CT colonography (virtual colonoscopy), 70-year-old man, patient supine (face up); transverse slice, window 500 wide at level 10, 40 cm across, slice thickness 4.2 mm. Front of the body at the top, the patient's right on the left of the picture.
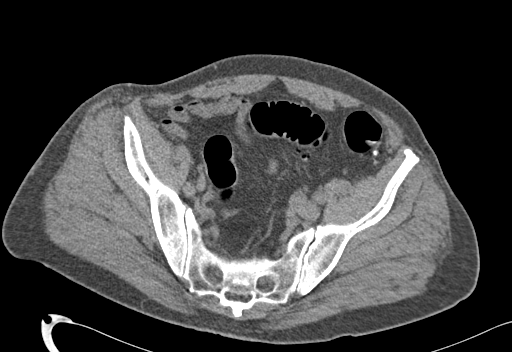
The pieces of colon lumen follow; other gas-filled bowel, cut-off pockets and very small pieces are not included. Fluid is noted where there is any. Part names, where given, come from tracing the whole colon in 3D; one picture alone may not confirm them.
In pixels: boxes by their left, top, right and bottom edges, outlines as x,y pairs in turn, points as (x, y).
The slice lies about 9 cm below the iliac crests. 3 separate pieces of colon lumen.
1. Sigmoid colon, on the patient's right: (l=205, t=136, r=234, b=185); 1.9 cm wide.
2. Sigmoid colon, on the patient's left: outline (280,102,306,108,309,111,310,119,317,116,323,125,321,132,309,141,303,142,298,136,292,138,286,130,283,130,281,134,274,130,270,132,259,130,251,115,254,107,264,103,269,110,271,103,276,106); 2.1 cm wide.
3. Sigmoid colon, on the patient's left: (l=346, t=112, r=380, b=150); 2.1 cm wide.
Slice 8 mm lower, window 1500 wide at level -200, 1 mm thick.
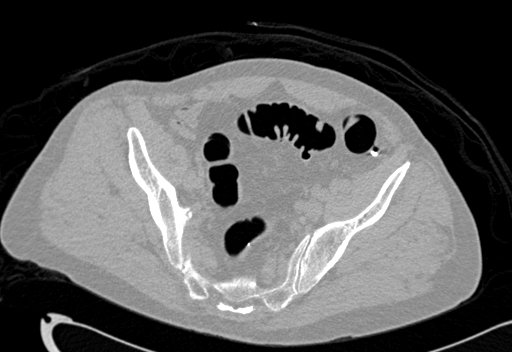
Colon lumen: 6 pieces.
1. Sigmoid colon, on the patient's right: (l=204, t=134, r=228, b=160); 1.6 cm wide.
2. Sigmoid colon, near the midline: (l=210, t=165, r=237, b=205); 1.8 cm wide.
3. Sigmoid colon near the rectum, near the midline: outline (254,218,262,221,263,229,248,241,238,252,229,253,225,243,227,231,236,223,244,221,251,222); 1.8 cm wide.
4. Sigmoid colon, near the midline: (l=238, t=115, r=248, b=133); 0.6 cm wide.
5. Sigmoid colon, on the patient's left: outline (282,103,286,103,290,109,295,106,306,116,315,117,317,119,314,128,320,133,325,124,330,126,334,132,332,144,320,149,311,147,306,151,309,156,304,158,302,154,305,146,295,145,299,134,297,132,289,139,291,133,288,132,289,126,286,123,281,127,281,136,277,124,272,128,275,138,256,134,248,111,254,114,258,105,271,106); 1.8 cm wide.
6. Sigmoid colon, on the patient's left: (l=345, t=115, r=375, b=152); 2.2 cm wide.
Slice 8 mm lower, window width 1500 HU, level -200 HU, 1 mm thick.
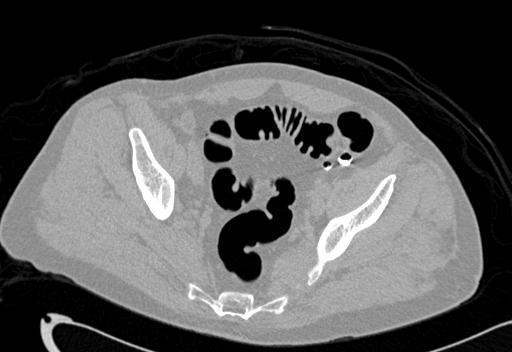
Colon lumen: 8 pieces.
1. Sigmoid colon, near the midline: (l=204, t=140, r=231, b=161); 1.4 cm wide.
2. Sigmoid colon, near the midline: (l=211, t=121, r=229, b=136); 1.1 cm wide.
3. Sigmoid colon, near the midline: outline (221,169,229,169,230,173,233,175,234,181,230,188,234,193,239,190,240,185,244,188,246,188,247,185,249,186,251,193,250,197,246,201,243,198,237,209,222,207,214,196,212,180,216,173); 1.5 cm wide.
4. Sigmoid colon near the rectum, near the midline: outline (281,179,289,181,293,188,293,201,287,205,291,213,289,226,273,240,256,241,242,248,245,254,255,253,260,260,258,275,245,280,229,270,221,258,218,248,220,233,230,220,250,211,261,211,271,220,273,215,267,205,271,198,279,195,276,182); 2.5 cm wide.
5. Sigmoid colon, near the midline: (l=235, t=107, r=279, b=138); 1.9 cm wide.
6. Sigmoid colon, on the patient's left: (l=287, t=108, r=300, b=134); 0.4 cm wide.
7. Sigmoid colon, on the patient's left: outline (303,122,309,125,313,122,315,122,317,125,321,123,329,124,332,127,332,132,324,140,325,144,330,149,327,154,321,152,317,157,313,157,310,154,314,147,311,144,307,147,305,152,301,151,300,149,304,142,300,140,296,144,295,139,301,130); 1.6 cm wide.
8. Sigmoid colon, on the patient's left: (l=338, t=112, r=372, b=151); 1.8 cm wide.